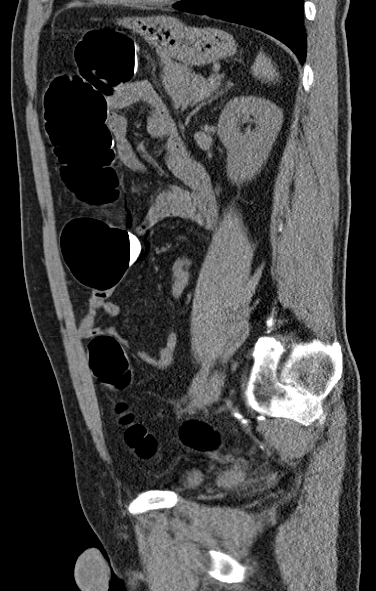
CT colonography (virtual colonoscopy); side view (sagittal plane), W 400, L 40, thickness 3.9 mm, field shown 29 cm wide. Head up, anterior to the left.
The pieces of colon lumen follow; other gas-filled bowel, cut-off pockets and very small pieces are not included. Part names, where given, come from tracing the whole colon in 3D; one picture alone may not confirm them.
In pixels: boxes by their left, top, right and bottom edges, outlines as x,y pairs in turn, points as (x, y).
Position: supine (lying on the back), as the fluid layers on the posterior side.
The plane lies 5 cm left of the midline. 8 separate pieces of colon lumen.
1. Transverse colon: (l=45, t=77, r=116, b=202); 4.4 cm wide; gas only.
2. Transverse colon: (l=61, t=219, r=139, b=287); 4.4 cm wide; about 5% fluid, contrast-tagged, about 1230 HU, up to 10 mm deep, fluid at (l=127, t=233, r=139, b=263).
3. Transverse colon near the left colic (splenic) flexure: (l=76, t=32, r=133, b=84); 3.2 cm wide; gas-filled; some tagged residue lies along the wall.
4. Transverse colon: (l=82, t=71, r=108, b=91); 0.4 cm wide; gas-filled, no fluid.
5. Sigmoid colon: (l=90, t=337, r=126, b=382); 2.5 cm wide; gas-filled, no fluid.
6. Sigmoid colon: (l=127, t=426, r=144, b=445); 1.1 cm wide; gas-filled, no fluid.
7. Sigmoid colon: (l=138, t=436, r=154, b=456); 1.1 cm wide; gas-filled, no fluid.
8. Sigmoid colon: (l=183, t=423, r=215, b=447); 1.6 cm wide; filled with gas.